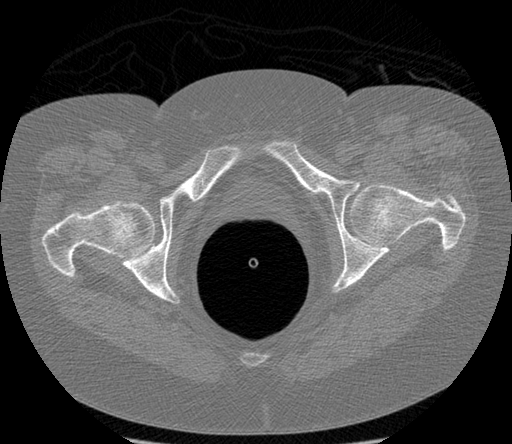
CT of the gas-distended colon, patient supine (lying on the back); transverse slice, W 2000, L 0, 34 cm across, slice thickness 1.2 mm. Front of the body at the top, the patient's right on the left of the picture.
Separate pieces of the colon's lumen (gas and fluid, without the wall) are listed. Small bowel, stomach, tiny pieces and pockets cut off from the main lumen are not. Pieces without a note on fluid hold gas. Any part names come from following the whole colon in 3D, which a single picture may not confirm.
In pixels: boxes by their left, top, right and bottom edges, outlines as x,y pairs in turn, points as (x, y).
Level: about 14 cm below the top of the iliac crests. Colon lumen: one piece.
1. Rectum, across the midline: (l=197, t=221, r=307, b=338); 7.3 cm wide.
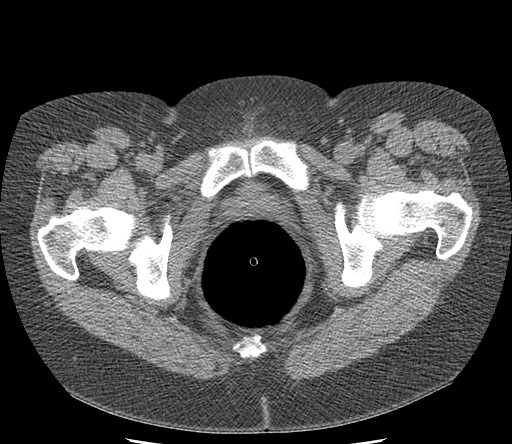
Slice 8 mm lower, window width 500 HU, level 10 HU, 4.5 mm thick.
The open lumen of the colon shows in one place.
1. Rectum, near the midline: (l=204, t=222, r=303, b=324); 6.3 cm wide.
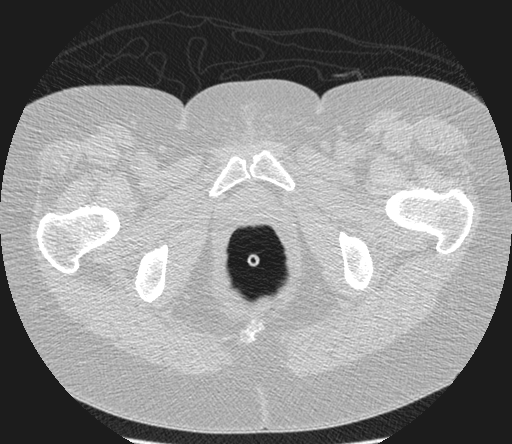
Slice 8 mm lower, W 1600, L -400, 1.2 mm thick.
One piece of colon lumen.
1. Rectum, near the midline: (l=228, t=226, r=285, b=299); 3.7 cm wide.